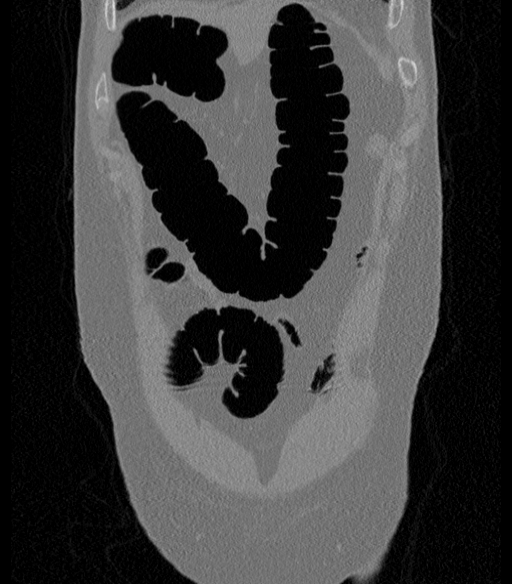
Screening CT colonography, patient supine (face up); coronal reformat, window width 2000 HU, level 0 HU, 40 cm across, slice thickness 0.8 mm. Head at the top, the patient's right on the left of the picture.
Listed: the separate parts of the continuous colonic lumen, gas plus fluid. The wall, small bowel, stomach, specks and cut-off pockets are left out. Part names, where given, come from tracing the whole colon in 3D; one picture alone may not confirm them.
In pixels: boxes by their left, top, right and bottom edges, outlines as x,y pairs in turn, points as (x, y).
5 separate pieces of colon lumen.
Loop of colon, on the patient's right, at (l=112, t=15, r=226, b=100): 4.4 cm wide, gas only. Loop of colon, across the midline, at outline (292,4,324,26,314,28,315,34,329,38,308,48,328,47,332,59,317,67,334,65,341,73,340,90,324,95,342,94,348,101,348,114,331,119,342,123,342,130,328,132,346,137,346,147,333,152,344,153,347,161,342,171,326,172,341,177,342,189,329,196,340,206,335,216,325,217,335,227,329,246,321,248,326,253,321,263,309,268,312,275,290,297,279,293,253,300,238,289,220,290,200,271,189,240,168,229,153,203,158,189,146,184,117,102,131,92,147,94,140,108,161,101,175,115,173,123,185,122,200,137,203,159,213,164,225,194,245,209,241,234,251,228,260,237,263,261,266,244,278,248,265,234,266,223,277,221,267,202,273,172,282,166,278,152,290,147,279,140,286,130,277,125,276,107,288,98,272,92,270,53,277,49,269,46,269,35,274,25,284,25,279,11): 5.2 cm wide, filled with gas. Loop of colon, on the patient's right, at (l=147, t=248, r=166, b=267): 1.2 cm wide, filled with gas. Loop of colon, on the patient's right, at (l=153, t=262, r=183, b=281): 1.4 cm wide, gas-filled, no fluid. Loop of colon, near the midline, at outline (228,306,251,310,253,322,259,317,272,326,281,344,283,372,275,384,275,396,261,412,250,417,237,416,223,402,226,389,236,399,239,397,232,381,238,374,243,378,246,375,240,368,248,366,240,363,247,353,244,347,235,362,225,359,222,328,217,332,218,356,213,364,202,361,193,346,201,374,180,385,169,375,174,373,169,367,172,348,177,346,178,333,186,330,189,319,205,308,214,309,220,316,220,310): 2.8 cm wide, gas-filled, no fluid.